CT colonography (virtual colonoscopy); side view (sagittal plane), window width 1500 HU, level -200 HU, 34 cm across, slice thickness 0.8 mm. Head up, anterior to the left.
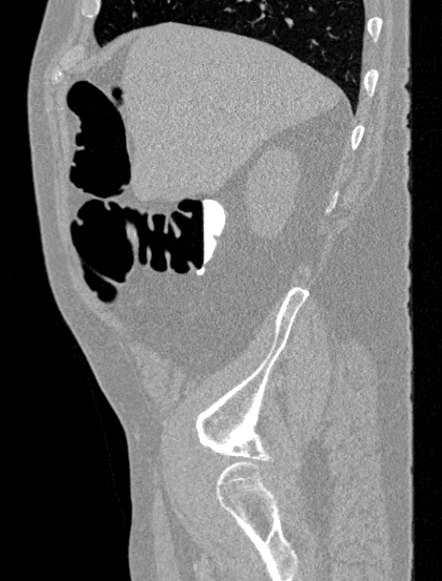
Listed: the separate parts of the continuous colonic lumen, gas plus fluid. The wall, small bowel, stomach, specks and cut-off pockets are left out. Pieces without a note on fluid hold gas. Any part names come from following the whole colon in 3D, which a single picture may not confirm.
Pixels: a box is [left, top, right, bottom], an outline [x, y, x, y, ...], a point [x, y].
The fluid lies against the back wall of the bowel, so the patient is supine (lying on the back).
The plane lies 10 cm right of the midline. The open lumen of the colon shows in 2 places.
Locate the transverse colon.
[67, 81, 129, 197], 4.0 cm wide.
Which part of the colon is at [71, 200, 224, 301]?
Ascending colon near the cecum, 3.8 cm wide, fluid fills about 10%, tagged bright, near 830 HU, up to 19 mm deep, fluid at [200, 200, 224, 262].